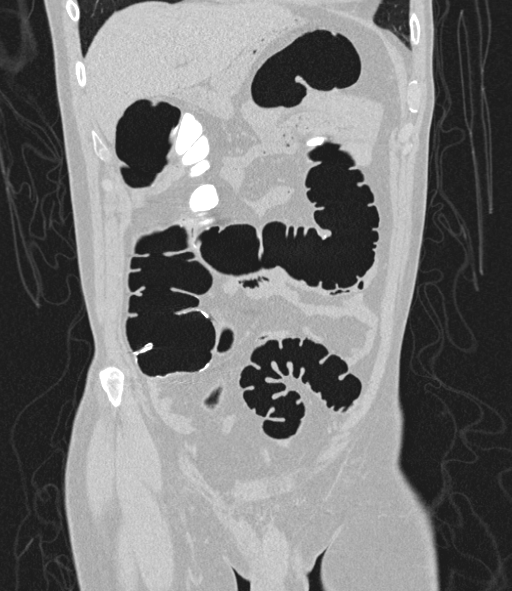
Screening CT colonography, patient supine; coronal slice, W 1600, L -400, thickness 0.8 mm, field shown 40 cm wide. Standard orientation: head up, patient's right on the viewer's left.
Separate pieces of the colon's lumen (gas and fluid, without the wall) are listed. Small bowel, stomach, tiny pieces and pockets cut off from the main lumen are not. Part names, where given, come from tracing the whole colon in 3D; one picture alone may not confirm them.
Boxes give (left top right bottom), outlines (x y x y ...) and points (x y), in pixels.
The open lumen of the colon shows in 7 places.
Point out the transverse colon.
Transverse colon running into the hepatic flexure, on the patient's right, (175 114 208 176), 2.3 cm wide, filled with fluid, contrast-tagged, about 1400 HU; on the patient's right, (189 184 217 211), 1.8 cm wide, filled with fluid, contrast-tagged, about 2340 HU; on the patient's left, outline (326 142 350 157 353 165 347 169 360 172 356 185 368 186 372 202 366 205 377 212 373 260 362 276 352 285 336 282 326 289 321 280 309 285 279 264 236 275 205 260 199 237 215 226 218 234 230 225 252 226 259 260 263 229 271 222 285 226 285 238 290 227 294 238 299 227 304 237 310 228 323 241 330 237 332 231 314 217 325 207 309 199 306 185 309 171 322 163 309 154), 3.7 cm wide, gas, with bright residue at its wall; left colic (splenic) flexure running into the transverse colon, on the patient's left, outline (317 30 334 37 339 34 350 42 359 60 357 79 344 87 318 89 297 74 294 82 305 88 298 103 289 107 260 106 251 88 257 72 270 57), 4.2 cm wide, no fluid.
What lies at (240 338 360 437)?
Sigmoid colon, 2.1 cm wide, gas only.
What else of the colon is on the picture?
Hepatic flexure running into the ascending colon, on the patient's right, (116 99 179 186), 4.1 cm wide, gas only.
Cecum near the ascending colon, on the patient's right, (126 226 214 375), 4.3 cm wide, gas, with bright residue at its wall.